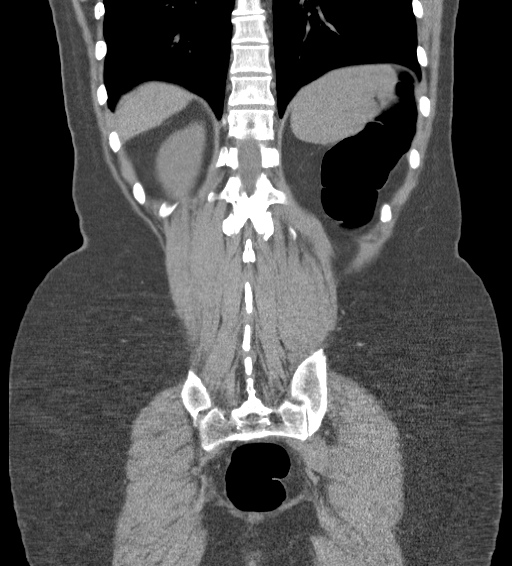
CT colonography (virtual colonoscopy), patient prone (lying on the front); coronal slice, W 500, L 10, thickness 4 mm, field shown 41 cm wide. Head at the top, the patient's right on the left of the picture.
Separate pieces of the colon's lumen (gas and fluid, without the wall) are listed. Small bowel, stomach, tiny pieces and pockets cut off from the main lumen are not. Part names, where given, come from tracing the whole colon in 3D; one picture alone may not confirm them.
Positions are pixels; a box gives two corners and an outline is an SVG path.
The open lumen of the colon shows in 3 places.
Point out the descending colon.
On the patient's left, outline M409 102L415 115L412 134L381 186H367L375 192L368 218L351 224L332 216L322 200V192L328 188L322 180L325 155L371 123L385 127L381 118L395 114Z, 4.1 cm wide, gas-filled, no fluid.
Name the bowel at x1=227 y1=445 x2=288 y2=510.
Rectum, 3.4 cm wide, filled with gas.
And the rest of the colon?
Splenic flexure, on the patient's left, x1=400 y1=83 x2=410 y2=100, 0.8 cm wide, gas only.